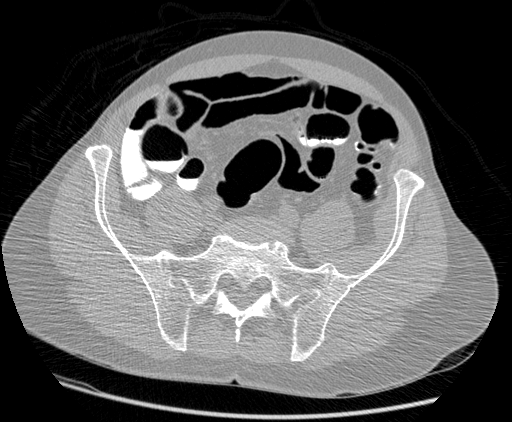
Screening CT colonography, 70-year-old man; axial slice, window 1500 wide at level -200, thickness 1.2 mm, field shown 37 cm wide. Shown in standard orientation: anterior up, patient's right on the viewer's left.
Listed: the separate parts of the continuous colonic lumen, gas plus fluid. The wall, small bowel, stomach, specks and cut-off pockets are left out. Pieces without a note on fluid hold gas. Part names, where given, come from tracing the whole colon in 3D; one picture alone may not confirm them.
Pixels: a box is [left, top, right, bottom], an outline [x, y, x, y, ...], a point [x, y].
The fluid lies against the posterior wall of the bowel, so the patient is supine (lying on the back).
Height: about 6 cm below the iliac crests. Colon lumen: 5 pieces.
Cecum, on the patient's right, at [142, 125, 186, 171]: 2.6 cm wide, fluid fills about 25%, contrast-tagged, about 1060 HU, up to 11 mm deep, fluid at [142, 156, 182, 171]. Sigmoid colon, near the midline, at outline [258, 140, 269, 141, 279, 149, 281, 160, 278, 170, 261, 188, 250, 193, 243, 205, 229, 206, 218, 193, 217, 187, 220, 182, 226, 181, 225, 169, 235, 156]: 3.0 cm wide. Sigmoid-descending junction, on the patient's left, at outline [361, 168, 369, 171, 374, 178, 372, 180, 374, 181, 375, 186, 369, 198, 364, 198, 360, 193, 352, 190, 351, 187, 354, 181, 357, 181, 359, 179, 356, 173]: 1.3 cm wide. Sigmoid colon, on the patient's left, at [358, 105, 397, 142]: 2.1 cm wide. Sigmoid-descending junction, on the patient's left, at [358, 154, 371, 163]: 0.7 cm wide.